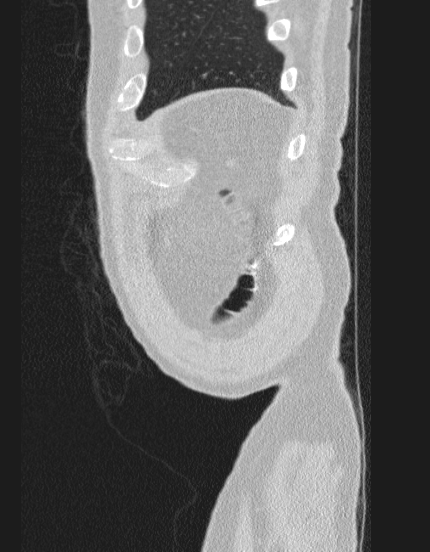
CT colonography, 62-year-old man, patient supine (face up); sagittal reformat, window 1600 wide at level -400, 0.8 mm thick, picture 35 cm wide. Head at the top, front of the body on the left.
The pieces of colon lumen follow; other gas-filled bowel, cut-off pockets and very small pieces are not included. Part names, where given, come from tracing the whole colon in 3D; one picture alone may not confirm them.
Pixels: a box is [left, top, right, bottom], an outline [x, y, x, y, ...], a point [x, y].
The plane lies 15 cm left of the midline. The open lumen of the colon shows in one place.
1. Descending colon: outline [244, 275, 251, 276, 252, 278, 250, 282, 250, 284, 252, 285, 251, 287, 242, 288, 251, 293, 249, 294, 249, 298, 248, 297, 244, 300, 245, 304, 244, 303, 243, 305, 241, 305, 238, 310, 224, 308, 223, 304, 226, 300, 229, 299, 230, 294, 239, 286, 238, 285, 240, 277]; 1.3 cm wide; gas-filled, no fluid.